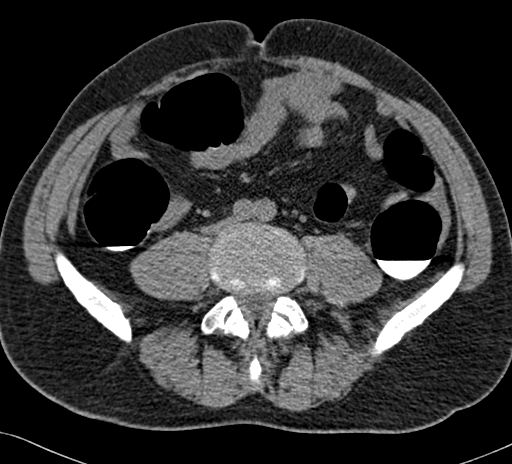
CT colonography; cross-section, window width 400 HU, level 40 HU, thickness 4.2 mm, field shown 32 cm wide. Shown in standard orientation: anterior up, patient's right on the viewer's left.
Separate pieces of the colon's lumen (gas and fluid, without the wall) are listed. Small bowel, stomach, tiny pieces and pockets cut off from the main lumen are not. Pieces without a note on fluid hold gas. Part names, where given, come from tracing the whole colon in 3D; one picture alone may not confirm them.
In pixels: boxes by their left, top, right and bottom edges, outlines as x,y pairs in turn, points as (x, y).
The fluid lies against the posterior wall of the bowel, so the patient is supine (lying on the back).
Level: about 1 cm below the top of the iliac crests. 4 separate pieces of colon lumen.
1. Loop of colon, on the patient's right: (l=86, t=161, r=167, b=250); 3.8 cm wide; under 5% fluid, tagged bright, near 530 HU, up to 4 mm deep, fluid at (l=105, t=245, r=131, b=250).
2. Loop of colon, on the patient's right: (l=144, t=75, r=240, b=147); 4.1 cm wide.
3. Loop of colon, on the patient's left: (l=372, t=201, r=439, b=278); 3.9 cm wide; fluid fills about 20%, tagged bright, near 770 HU, up to 13 mm deep, fluid at (l=378, t=258, r=429, b=278).
4. Loop of colon, on the patient's left: (l=387, t=133, r=431, b=189); 1.7 cm wide.